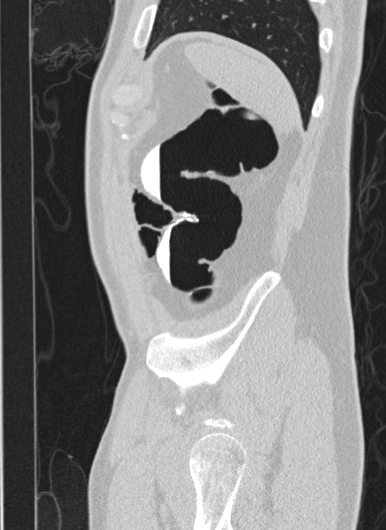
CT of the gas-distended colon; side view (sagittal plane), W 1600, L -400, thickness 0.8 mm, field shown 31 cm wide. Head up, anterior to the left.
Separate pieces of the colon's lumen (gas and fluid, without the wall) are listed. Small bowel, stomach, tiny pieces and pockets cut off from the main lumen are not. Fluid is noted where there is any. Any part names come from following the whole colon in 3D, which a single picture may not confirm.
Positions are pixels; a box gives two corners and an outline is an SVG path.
Position: prone (face down), as the fluid layers on the anterior side.
The plane lies 12 cm left of the midline. The open lumen of the colon shows in 3 places.
| Part | Place | Width | Content |
| --- | --- | --- | --- |
| descending colon | outline M239 108L244 109V119L262 120L270 126L277 144L276 154L260 168L252 166L245 170L240 161L235 175H224L214 169L179 172L181 178L188 180L207 178L224 183L240 204V223L232 243L217 258L202 257L196 262L208 265L210 283L182 289L165 275L156 252L172 224L200 220L193 217L196 214L176 211L147 192L141 184L140 168L157 145L185 130L207 110L224 115Z | 4.5 cm | fluid fills about 10%, tagged bright, near 520 HU, up to 18 mm deep, fluid at x1=139 y1=145 x2=161 y2=199 and x1=156 y1=227 x2=173 y2=278 |
| junction of the sigmoid and descending colon | x1=193 y1=288 x2=210 y2=300 | 0.8 cm | gas |
| descending colon near the splenic flexure | outline M218 89L227 94L236 103L220 105L218 104L213 97V92Z | 1.0 cm | gas |